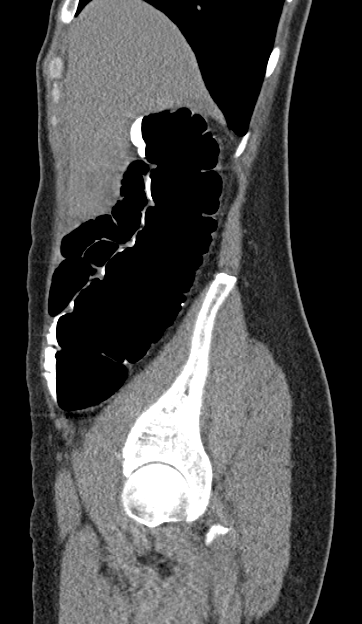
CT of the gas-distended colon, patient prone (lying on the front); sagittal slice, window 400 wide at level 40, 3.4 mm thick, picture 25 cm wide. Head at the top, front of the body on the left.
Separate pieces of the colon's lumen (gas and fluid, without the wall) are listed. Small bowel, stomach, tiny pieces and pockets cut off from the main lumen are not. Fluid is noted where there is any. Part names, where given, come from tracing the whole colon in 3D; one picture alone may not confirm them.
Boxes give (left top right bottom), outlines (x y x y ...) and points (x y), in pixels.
The plane lies 9 cm right of the midline. One piece of colon lumen.
1. Stretch from the right colic (hepatic) flexure to the cecum: outline (180 109 191 119 202 118 199 135 209 135 217 148 214 164 197 170 220 180 216 209 199 212 215 221 206 250 192 269 190 285 179 293 183 300 172 320 141 356 131 361 98 352 124 369 117 387 96 402 65 406 54 398 46 377 52 325 57 316 74 314 82 292 106 279 108 263 135 246 147 211 157 205 146 186 159 164 140 154 132 126 140 118); 5.3 cm wide; about 5% fluid, tagged bright, near 700 HU, up to 12 mm deep, fluid at (131 119 147 156), (146 181 152 197) and (45 316 62 398).